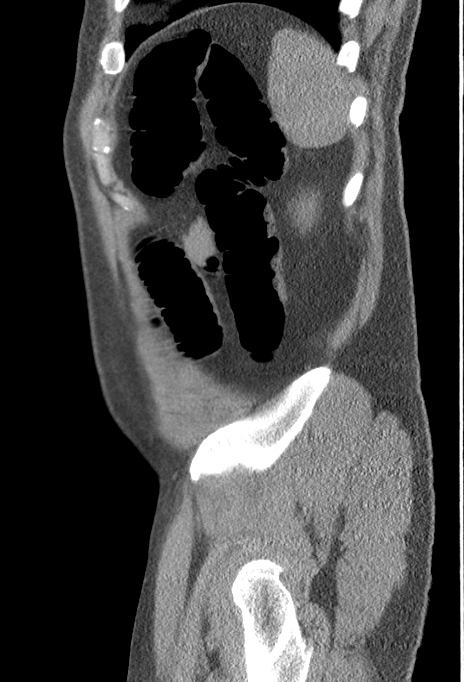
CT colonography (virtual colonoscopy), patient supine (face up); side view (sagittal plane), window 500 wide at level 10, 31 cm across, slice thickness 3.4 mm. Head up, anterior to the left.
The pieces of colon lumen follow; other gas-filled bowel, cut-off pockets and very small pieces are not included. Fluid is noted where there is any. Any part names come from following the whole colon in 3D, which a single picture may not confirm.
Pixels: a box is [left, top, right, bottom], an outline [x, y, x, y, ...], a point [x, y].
The plane lies 12 cm left of the midline. Colon lumen: 3 pieces.
1. Left colic (splenic) flexure running into the transverse colon: [131, 38, 203, 195]; 3.5 cm wide.
2. Descending colon: outline [222, 168, 238, 175, 228, 176, 242, 186, 235, 190, 236, 198, 251, 190, 261, 196, 264, 237, 276, 242, 267, 259, 272, 274, 268, 285, 282, 314, 276, 343, 270, 349, 249, 349, 242, 341, 227, 283, 232, 274, 224, 266, 224, 255, 231, 249, 220, 249, 216, 236, 222, 230, 213, 228, 207, 212, 212, 202, 205, 203, 198, 193, 201, 175, 211, 170, 221, 175]; 3.0 cm wide.
3. Descending colon near the left colic (splenic) flexure: outline [215, 45, 239, 62, 256, 90, 256, 101, 267, 112, 265, 120, 280, 133, 283, 144, 277, 150, 281, 158, 274, 179, 262, 173, 262, 181, 257, 183, 240, 173, 233, 159, 248, 168, 246, 162, 250, 157, 230, 149, 231, 144, 223, 143, 217, 135, 220, 126, 208, 104, 219, 93, 206, 95, 201, 88]; 3.2 cm wide.